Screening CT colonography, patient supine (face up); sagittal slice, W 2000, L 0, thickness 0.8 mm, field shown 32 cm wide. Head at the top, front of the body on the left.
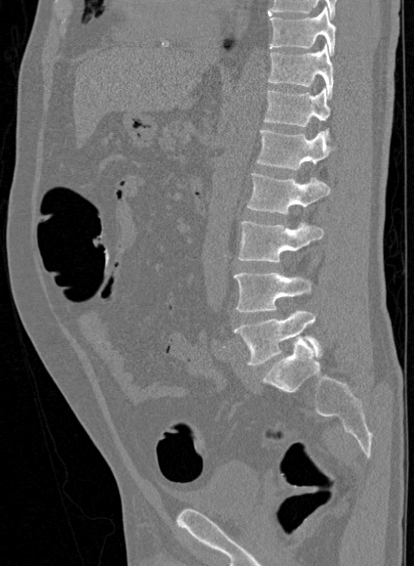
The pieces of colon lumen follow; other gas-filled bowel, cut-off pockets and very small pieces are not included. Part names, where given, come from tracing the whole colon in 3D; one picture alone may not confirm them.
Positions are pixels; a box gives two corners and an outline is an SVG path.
The plane lies 1 cm left of the midline. 4 separate pieces of colon lumen.
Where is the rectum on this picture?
Outline M319 491L329 492L326 501L309 513L296 527L289 532L286 531L278 518V512L285 500L292 496L308 493L313 494Z, 2.1 cm wide, filled with gas; outline M295 443L302 445V450L308 459L315 468L327 478L328 485H298L287 480L285 473L281 470V463L286 452Z, 2.3 cm wide, gas-filled, no fluid.
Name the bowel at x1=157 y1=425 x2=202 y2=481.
Sigmoid colon, 3.0 cm wide, no fluid.
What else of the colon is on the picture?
Transverse colon, x1=38 y1=187 x2=104 y2=301, 4.2 cm wide, gas-filled; some tagged residue lies along the wall.